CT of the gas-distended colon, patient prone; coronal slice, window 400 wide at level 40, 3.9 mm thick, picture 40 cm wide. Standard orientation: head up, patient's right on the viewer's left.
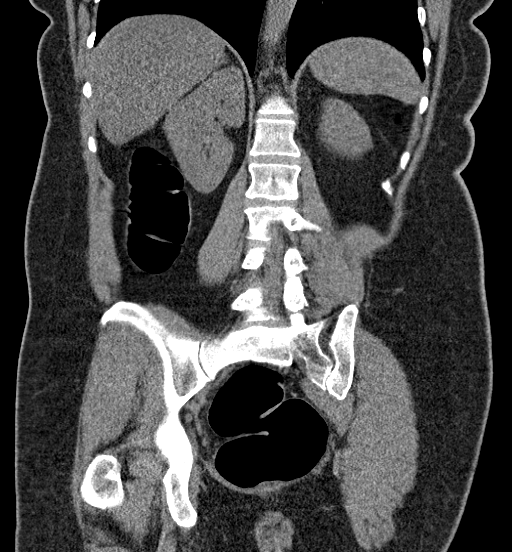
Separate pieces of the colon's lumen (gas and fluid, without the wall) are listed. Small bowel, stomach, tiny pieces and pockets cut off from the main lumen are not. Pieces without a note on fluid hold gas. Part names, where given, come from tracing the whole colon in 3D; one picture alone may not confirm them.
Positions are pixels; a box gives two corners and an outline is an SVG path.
4 separate pieces of colon lumen.
1. Cecum-ascending junction, on the patient's right: outline M131 230L155 242L176 247L177 252L166 266L155 270L146 269L132 258L130 252Z; 2.3 cm wide.
2. Ascending colon near the right colic (hepatic) flexure, on the patient's right: x1=131 y1=165 x2=187 y2=242; 3.1 cm wide.
3. Right colic (hepatic) flexure, on the patient's right: outline M141 148H144L145 150L156 154L165 161L133 162L135 154Z; 0.9 cm wide.
4. Rectum near the sigmoid colon, across the midline: x1=210 y1=368 x2=326 y2=485; 4.4 cm wide.